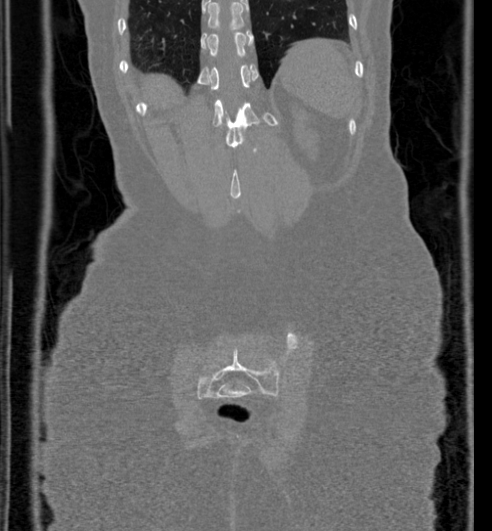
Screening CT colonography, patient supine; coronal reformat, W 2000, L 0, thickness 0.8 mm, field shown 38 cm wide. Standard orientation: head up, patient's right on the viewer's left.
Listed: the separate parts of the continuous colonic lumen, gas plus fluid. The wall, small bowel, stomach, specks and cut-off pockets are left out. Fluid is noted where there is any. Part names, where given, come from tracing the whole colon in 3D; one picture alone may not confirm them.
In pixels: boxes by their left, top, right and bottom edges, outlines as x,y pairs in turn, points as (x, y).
The open lumen of the colon shows in one place.
Rectosigmoid region, near the midline, at (l=219, t=405, r=247, b=421): 1.1 cm wide.